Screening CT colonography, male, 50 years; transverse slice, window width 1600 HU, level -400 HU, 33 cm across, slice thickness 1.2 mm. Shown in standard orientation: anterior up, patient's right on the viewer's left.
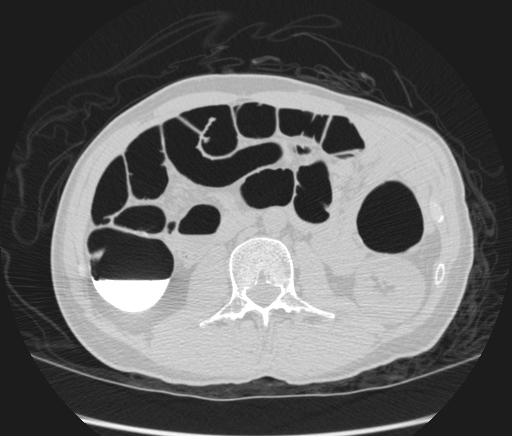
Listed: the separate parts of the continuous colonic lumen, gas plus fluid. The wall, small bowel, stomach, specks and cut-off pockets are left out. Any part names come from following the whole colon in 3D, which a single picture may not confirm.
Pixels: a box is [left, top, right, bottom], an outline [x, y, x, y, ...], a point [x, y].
Patient supine (face up): fluid settles along the posterior wall.
The slice lies about 7 cm above the top of the iliac crests. The open lumen of the colon shows in 2 places.
| Part | Side | Place | Width | Content |
| --- | --- | --- | --- | --- |
| ascending colon | on the patient's right | [88, 228, 172, 311] | 4.5 cm | fluid fills about 35%, contrast-tagged, about 1360 HU, up to 24 mm deep, fluid at [94, 275, 167, 311] |
| descending colon | on the patient's left | [357, 182, 422, 252] | 4.1 cm | filled with gas |
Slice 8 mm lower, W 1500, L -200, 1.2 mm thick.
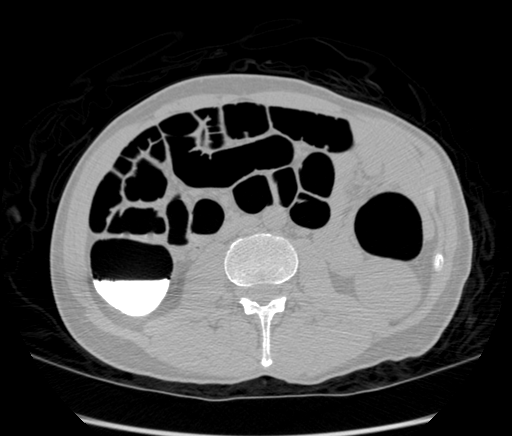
2 separate pieces of colon lumen.
| Part | Side | Place | Width | Content |
| --- | --- | --- | --- | --- |
| ascending colon | on the patient's right | [91, 239, 171, 316] | 4.5 cm | 45% of it is fluid, tagged bright, near 1310 HU, up to 28 mm deep, fluid at [94, 274, 168, 316] |
| descending colon | on the patient's left | [355, 193, 421, 259] | 4.1 cm | gas only |
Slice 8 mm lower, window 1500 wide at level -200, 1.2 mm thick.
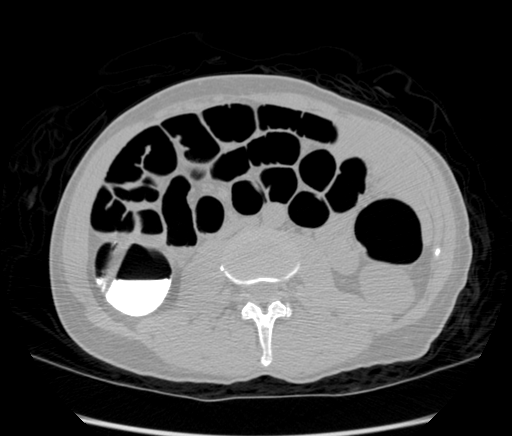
The open lumen of the colon shows in 2 places.
| Part | Side | Place | Width | Content |
| --- | --- | --- | --- | --- |
| ascending colon | on the patient's right | [96, 244, 170, 315] | 3.6 cm | 65% of it is fluid, contrast-tagged, about 1370 HU, up to 34 mm deep, fluid at [97, 264, 169, 315] |
| descending colon | on the patient's left | [355, 199, 421, 263] | 3.8 cm | gas only |